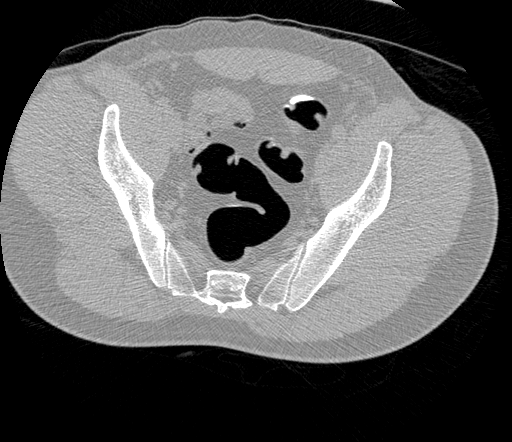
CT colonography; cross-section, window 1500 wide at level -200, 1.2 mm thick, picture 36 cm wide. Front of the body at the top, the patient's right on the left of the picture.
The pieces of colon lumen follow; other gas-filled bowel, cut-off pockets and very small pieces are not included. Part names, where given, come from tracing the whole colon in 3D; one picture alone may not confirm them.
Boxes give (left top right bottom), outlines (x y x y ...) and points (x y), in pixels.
Patient prone (lying on the front): fluid settles along the front wall.
Height: about 10 cm below the iliac crests. 3 separate pieces of colon lumen.
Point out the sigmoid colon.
Sigmoid colon near the rectum, near the midline, outline (212 144 233 150 226 156 227 165 236 166 242 158 255 166 289 212 286 223 277 232 257 244 246 245 242 254 231 260 221 259 210 245 210 215 222 208 251 208 261 215 266 210 256 202 238 198 235 190 222 193 201 185 197 176 202 165 194 164 194 160), 3.1 cm wide, gas-filled, no fluid; near the midline, outline (264 142 267 142 264 145 267 149 273 147 278 148 280 150 278 156 281 159 287 159 293 153 299 158 302 165 299 170 302 177 299 181 288 181 270 168 259 154 260 147), 1.5 cm wide, gas-filled, no fluid; on the patient's left, outline (294 95 310 95 325 109 325 114 320 111 316 111 312 115 313 119 317 123 317 126 314 129 307 128 297 120 287 115 285 104), 1.9 cm wide, 25% of it is fluid, tagged (1330 HU), fluid at (285 95 314 110).
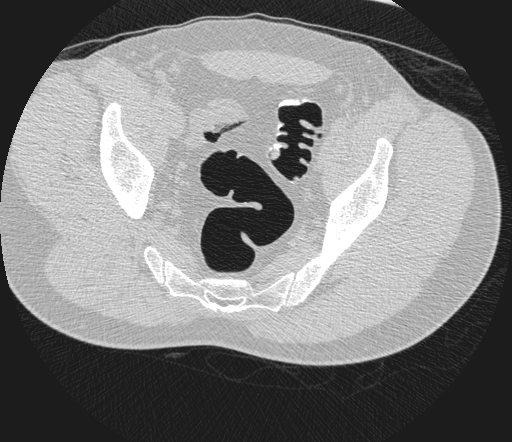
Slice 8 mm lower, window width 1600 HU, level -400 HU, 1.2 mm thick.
Colon lumen: 2 pieces.
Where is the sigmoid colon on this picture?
Sigmoid colon near the rectum, near the midline, outline (230 150 236 153 236 159 244 156 260 167 289 200 293 217 279 236 265 244 256 244 241 230 240 239 253 251 252 261 244 269 224 271 209 266 202 251 202 230 207 217 218 208 263 208 255 200 235 200 233 188 225 195 215 194 202 181 203 163 215 153), 2.8 cm wide, gas-filled, no fluid; on the patient's left, outline (302 99 312 100 312 103 319 108 321 123 316 126 304 118 298 119 298 123 303 128 313 132 302 131 300 134 311 139 311 145 302 141 297 143 300 149 309 151 310 159 300 156 298 162 305 166 306 170 300 176 294 175 289 179 273 163 281 155 281 148 287 149 289 146 286 142 277 139 279 136 288 134 286 130 280 129 285 123 279 118 279 109 282 101), 1.6 cm wide, fluid fills about 10%, contrast-tagged, about 1040 HU, up to 6 mm deep, fluid at (280 99 309 107).
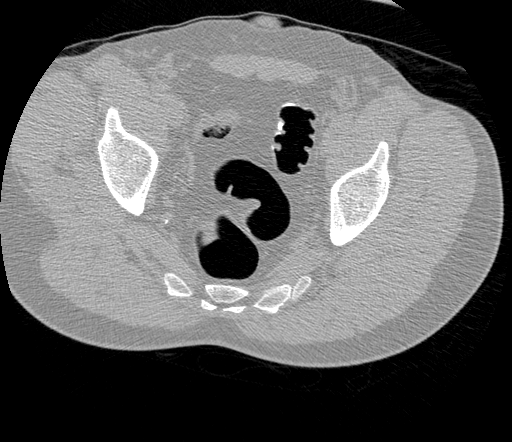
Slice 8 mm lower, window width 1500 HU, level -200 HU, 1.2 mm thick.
3 separate pieces of colon lumen.
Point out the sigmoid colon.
Sigmoid colon near the rectum, near the midline, outline (234 160 249 162 266 171 285 196 288 223 275 237 261 239 251 231 247 223 249 217 261 206 258 198 233 195 234 186 231 183 225 191 217 188 217 173), 2.3 cm wide, filled with gas; on the patient's left, (275 102 313 173), 1.7 cm wide, 5% of it is fluid, tagged (430 HU), up to 5 mm deep, fluid at (283 102 301 108).
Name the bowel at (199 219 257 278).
Rectosigmoid region, 3.1 cm wide, gas only.